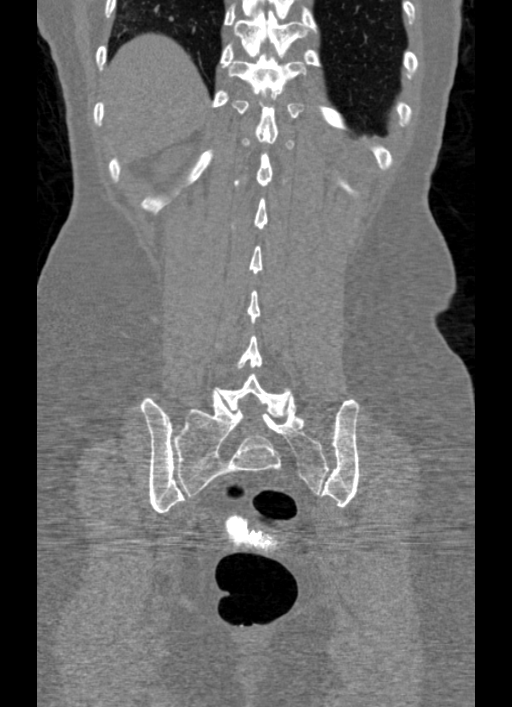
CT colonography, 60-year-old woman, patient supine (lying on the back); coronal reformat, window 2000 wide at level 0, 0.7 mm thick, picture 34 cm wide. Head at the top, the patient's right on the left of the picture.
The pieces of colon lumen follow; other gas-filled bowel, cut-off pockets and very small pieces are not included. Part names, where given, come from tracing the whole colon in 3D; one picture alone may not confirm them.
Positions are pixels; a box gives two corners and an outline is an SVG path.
Colon lumen: 3 pieces.
Rectum, near the midline, at x1=216 y1=553 x2=296 y2=625: 4.2 cm wide, no fluid. Sigmoid colon, near the midline, at outline M232 515H237L238 517L246 520L249 530L260 531L267 534L272 537L275 543L267 549L254 547L253 545H236L225 530V521Z: 1.4 cm wide, fluid-filled, almost no gas, tagged (1320 HU). Upper rectum or lowest sigmoid colon, near the midline, at x1=254 y1=490 x2=295 y2=518: 1.8 cm wide, filled with gas.